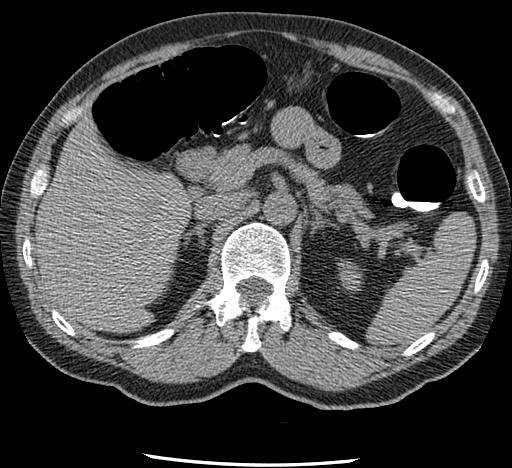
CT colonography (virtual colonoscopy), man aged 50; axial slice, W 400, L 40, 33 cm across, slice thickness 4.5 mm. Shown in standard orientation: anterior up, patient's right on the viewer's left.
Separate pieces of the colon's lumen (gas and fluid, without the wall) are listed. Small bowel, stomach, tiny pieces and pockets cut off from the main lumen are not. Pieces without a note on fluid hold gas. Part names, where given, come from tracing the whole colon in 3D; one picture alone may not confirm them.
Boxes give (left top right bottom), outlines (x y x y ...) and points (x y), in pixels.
The fluid lies against the back wall of the bowel, so the patient is supine (face up).
The slice lies about 12 cm above the iliac crests. 3 separate pieces of colon lumen.
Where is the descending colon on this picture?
On the patient's left, (398 147 453 209), 3.4 cm wide, about 10% fluid, contrast-tagged, about 1390 HU, up to 9 mm deep, fluid at (401 196 438 209).
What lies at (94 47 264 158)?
Transverse colon running into the right colic (hepatic) flexure, 4.5 cm wide, gas, with bright residue at its wall.
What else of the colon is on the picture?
Transverse colon near the left colic (splenic) flexure, on the patient's left, (329 74 397 133), 3.6 cm wide, gas, with bright residue at its wall.